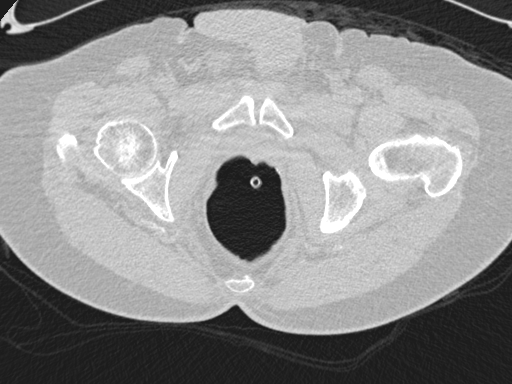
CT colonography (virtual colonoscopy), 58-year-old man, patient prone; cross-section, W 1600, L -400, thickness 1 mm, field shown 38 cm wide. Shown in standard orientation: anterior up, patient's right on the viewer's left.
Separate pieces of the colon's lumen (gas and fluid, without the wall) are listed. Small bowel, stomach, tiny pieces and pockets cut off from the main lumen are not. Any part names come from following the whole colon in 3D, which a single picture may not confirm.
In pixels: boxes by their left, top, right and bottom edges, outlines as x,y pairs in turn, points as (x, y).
The slice lies about 16 cm below the top of the iliac crests. Colon lumen: one piece.
Rectum, near the midline, at (l=207, t=158, r=284, b=260): 5.6 cm wide, no fluid.